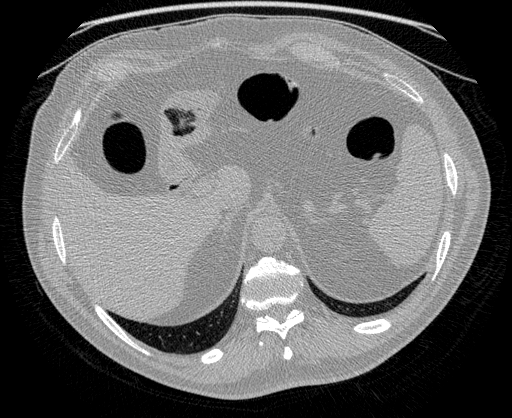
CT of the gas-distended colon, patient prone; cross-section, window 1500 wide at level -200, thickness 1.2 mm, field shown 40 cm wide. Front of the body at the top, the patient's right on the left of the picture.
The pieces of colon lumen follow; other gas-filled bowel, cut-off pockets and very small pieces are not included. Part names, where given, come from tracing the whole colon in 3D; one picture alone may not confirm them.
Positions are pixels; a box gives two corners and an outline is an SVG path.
Height: about 17 cm above the top of the iliac crests. Colon lumen: 3 pieces.
Right colic (hepatic) flexure, on the patient's right, at x1=103 y1=122 x2=145 y2=172: 3.1 cm wide, no fluid. Transverse colon, near the midline, at x1=238 y1=74 x2=297 y2=120: 3.5 cm wide, no fluid. Descending colon near the left colic (splenic) flexure, on the patient's left, at x1=347 y1=117 x2=393 y2=159: 2.7 cm wide, filled with gas.